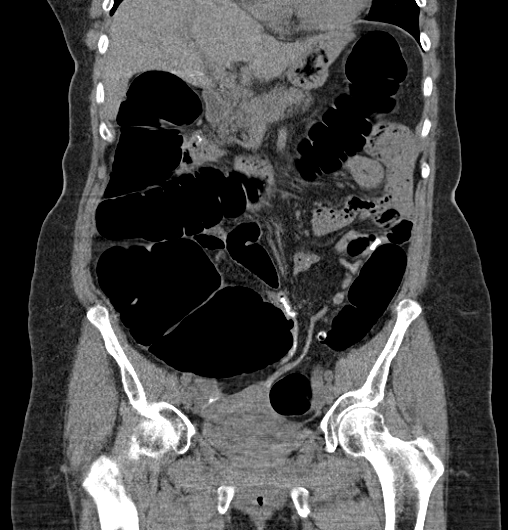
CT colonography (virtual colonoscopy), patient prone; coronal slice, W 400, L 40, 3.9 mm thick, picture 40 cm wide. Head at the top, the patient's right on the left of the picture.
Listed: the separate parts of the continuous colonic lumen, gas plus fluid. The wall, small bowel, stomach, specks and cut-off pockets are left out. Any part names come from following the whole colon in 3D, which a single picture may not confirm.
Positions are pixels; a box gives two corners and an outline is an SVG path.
10 separate pieces of colon lumen.
1. Transverse colon, on the patient's right: outline M204 171L237 180L244 199L236 214L224 212L222 195L216 192L219 219L206 226L200 216L202 228L195 232L187 233L184 222L180 235L158 239L132 234L108 236L99 230L98 209L102 203L117 202L137 193L146 197L159 188L165 193L164 187L171 182L181 188V178L191 176L197 180V174L202 176Z; 3.5 cm wide; filled with gas.
2. Ascending colon near the cecum, on the patient's right: outline M172 240L193 242L212 265L219 282L158 337L148 344L141 343L122 318L128 308L138 304L140 296L136 294L117 309L111 300L113 296L102 287L98 266L103 254L113 248L121 253L142 249L153 254V247Z; 5.2 cm wide; gas only.
3. Transverse colon, on the patient's right: x1=106 y1=128 x2=180 y2=195; 4.1 cm wide; filled with gas.
4. Transverse colon near the hepatic flexure, on the patient's right: outline M123 102L129 103L142 113L152 118L156 124H120L118 121V117Z; 1.5 cm wide; no fluid.
5. Hepatic flexure, on the patient's right: x1=128 y1=73 x2=199 y2=123; 3.2 cm wide; no fluid.
6. Cecum, on the patient's right: outline M236 288L255 294L291 322L287 330L290 345L279 357L252 369L215 376L178 368L150 349L218 293Z; 6.2 cm wide; no fluid.
7. Sigmoid colon, near the midline: x1=271 y1=377 x2=307 y2=413; 2.3 cm wide; no fluid.
8. Transverse colon, on the patient's left: outline M343 98L352 101L361 118L367 123L365 132H358L363 140L352 152H347L341 147L344 157L335 156L339 162L336 166L323 170L317 163V168L308 170L301 152L302 147L306 143L313 149L316 147L311 132L321 124L327 129L330 128L325 118L332 109L339 111L338 102Z; 2.4 cm wide; gas-filled, no fluid.
9. Sigmoid colon, on the patient's left: outline M388 245L401 250L405 260L392 296L359 338L344 346H332L330 342L336 334L334 320L348 306L361 310L349 298L353 283L373 254Z; 3.0 cm wide; filled with gas.
10. Descending colon running into the splenic flexure, on the patient's left: x1=346 y1=32 x2=405 y2=107; 3.5 cm wide; filled with gas.